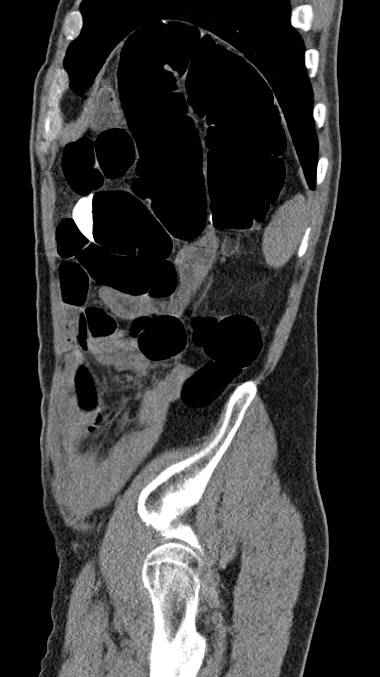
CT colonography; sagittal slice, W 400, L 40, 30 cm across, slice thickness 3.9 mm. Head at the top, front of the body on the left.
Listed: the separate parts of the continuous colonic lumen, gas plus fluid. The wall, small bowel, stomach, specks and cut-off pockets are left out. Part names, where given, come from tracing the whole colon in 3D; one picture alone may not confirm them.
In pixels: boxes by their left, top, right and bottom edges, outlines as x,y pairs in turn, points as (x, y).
The fluid lies against the front wall of the bowel, so the patient is prone.
The plane lies 11 cm left of the midline. 6 separate pieces of colon lumen.
1. Loop of colon: (l=73, t=192, r=170, b=257); 4.4 cm wide; 15% of it is fluid, tagged bright, near 1140 HU, up to 17 mm deep, fluid at (l=73, t=195, r=94, b=239).
2. Loop of colon: (l=119, t=22, r=205, b=238); 4.7 cm wide; gas only.
3. Loop of colon: outline (211,366,233,369,234,372,229,375,218,391,205,402,187,402,184,392,188,384,202,371); 2.0 cm wide; gas-filled, no fluid.
4. Loop of colon: (l=188, t=36, r=284, b=226); 5.4 cm wide; gas-filled, no fluid.
5. Loop of colon: outline (206,321,211,321,212,325,202,342,199,344,195,340,196,328,200,323); 1.0 cm wide; gas-filled, no fluid.
6. Loop of colon: (l=205, t=316, r=260, b=366); 3.5 cm wide; gas only.